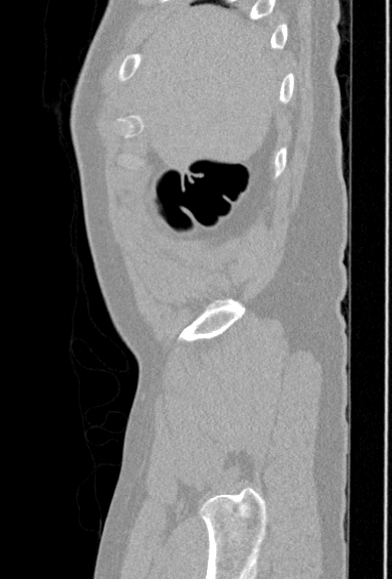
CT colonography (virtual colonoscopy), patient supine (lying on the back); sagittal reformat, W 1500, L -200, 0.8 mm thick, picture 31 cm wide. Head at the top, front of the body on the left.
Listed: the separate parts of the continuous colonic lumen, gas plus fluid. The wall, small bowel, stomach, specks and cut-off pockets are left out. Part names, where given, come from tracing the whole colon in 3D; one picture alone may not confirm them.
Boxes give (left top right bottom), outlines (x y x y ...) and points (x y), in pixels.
The plane lies 13 cm right of the midline. Colon lumen: one piece.
1. Ascending colon: outline (199 161 241 165 246 169 247 182 234 200 221 195 229 209 210 224 202 223 180 204 179 209 191 224 185 229 175 228 162 213 158 184 167 172 175 171 179 175 180 190 184 193 185 175 191 184 195 182 192 176 201 178 205 175 190 169); 2.8 cm wide; filled with gas.